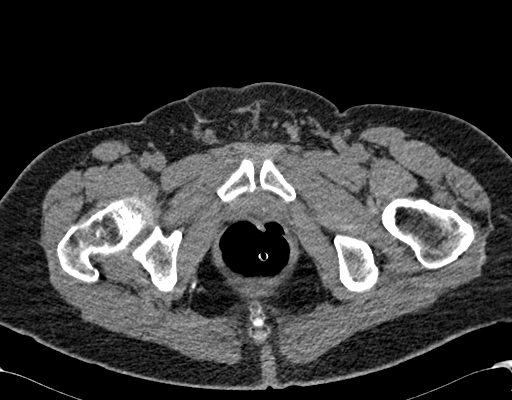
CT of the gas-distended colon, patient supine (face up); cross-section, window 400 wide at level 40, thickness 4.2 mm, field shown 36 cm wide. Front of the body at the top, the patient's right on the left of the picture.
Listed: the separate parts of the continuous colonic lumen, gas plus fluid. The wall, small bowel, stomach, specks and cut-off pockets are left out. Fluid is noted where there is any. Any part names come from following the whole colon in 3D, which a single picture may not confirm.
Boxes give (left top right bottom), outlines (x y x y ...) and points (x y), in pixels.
The slice lies about 17 cm below the iliac crests. The open lumen of the colon shows in one place.
Rectum, near the midline, at (221 224 287 272): 2.9 cm wide.